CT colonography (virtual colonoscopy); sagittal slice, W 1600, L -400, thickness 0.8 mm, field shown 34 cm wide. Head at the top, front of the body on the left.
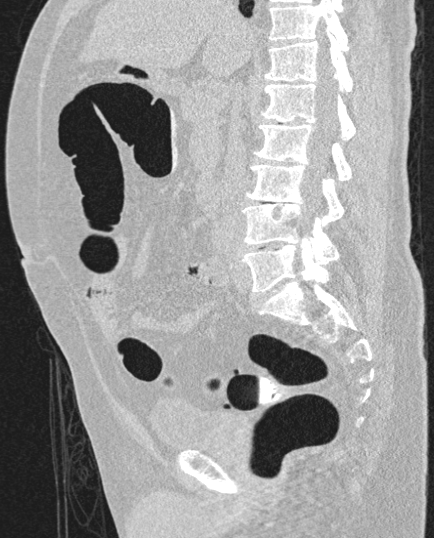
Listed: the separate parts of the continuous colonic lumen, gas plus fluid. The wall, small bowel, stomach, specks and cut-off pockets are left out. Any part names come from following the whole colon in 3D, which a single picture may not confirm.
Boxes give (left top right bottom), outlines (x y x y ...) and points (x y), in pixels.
Patient supine (face up): fluid settles along the posterior wall.
The plane lies in the midline. The open lumen of the colon shows in 6 places.
1. Transverse colon: outline (101 83 129 83 146 90 152 97 149 104 153 106 160 98 172 110 176 124 175 168 153 176 136 161 135 144 128 145 91 102 115 144 123 178 119 218 108 225 109 231 91 226 72 161 77 154 69 156 59 143 63 109 84 89); 3.6 cm wide; a little fluid, tagged bright, near 260 HU, up to 5 mm deep, fluid at (169 109 176 136) and (171 140 177 169).
2. Cecum: (80 236 117 272); 2.7 cm wide; gas-filled, no fluid.
3. Sigmoid colon: (118 338 161 380); 2.4 cm wide; no fluid.
4. Sigmoid colon: (227 375 280 409); 2.7 cm wide; fluid fills about 40%, tagged (940 HU), up to 22 mm deep, fluid at (253 376 280 405).
5. Sigmoid colon near the rectum: outline (256 335 265 335 285 343 290 348 307 351 324 364 326 374 319 379 299 384 283 383 270 370 251 359 249 342); 2.8 cm wide; gas only.
6. Rectum: outline (304 395 323 398 335 409 338 421 334 436 322 444 291 449 282 456 273 476 259 476 251 466 255 426 270 408); 3.9 cm wide; gas only.